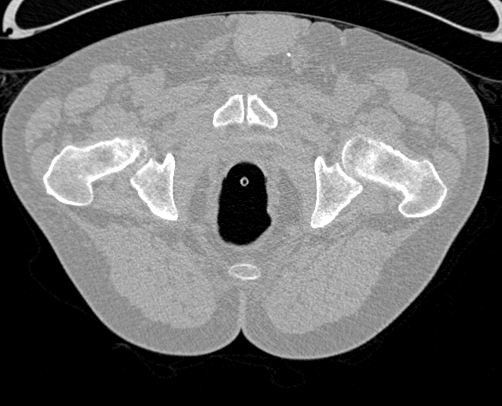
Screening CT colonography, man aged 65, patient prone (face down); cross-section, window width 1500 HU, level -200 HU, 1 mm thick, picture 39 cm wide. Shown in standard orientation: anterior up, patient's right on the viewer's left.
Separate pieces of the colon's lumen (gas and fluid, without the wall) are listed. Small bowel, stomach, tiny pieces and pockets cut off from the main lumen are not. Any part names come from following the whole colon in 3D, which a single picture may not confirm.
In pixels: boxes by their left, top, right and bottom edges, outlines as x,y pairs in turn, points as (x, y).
Height: about 16 cm below the top of the iliac crests. One piece of colon lumen.
| Part | Side | Place | Width | Content |
| --- | --- | --- | --- | --- |
| rectum | near the midline | (l=218, t=163, r=270, b=244) | 3.7 cm | gas only |